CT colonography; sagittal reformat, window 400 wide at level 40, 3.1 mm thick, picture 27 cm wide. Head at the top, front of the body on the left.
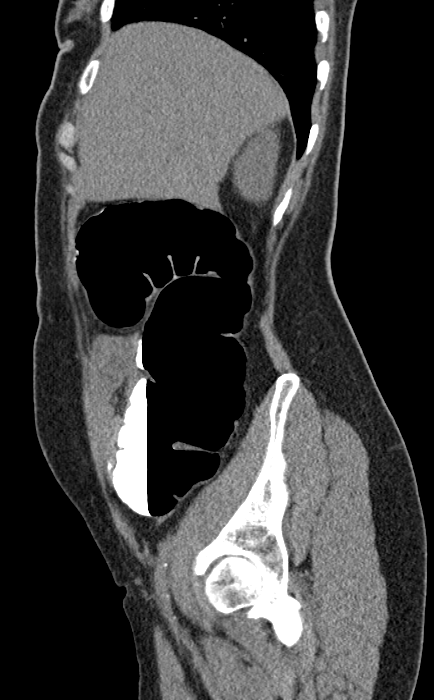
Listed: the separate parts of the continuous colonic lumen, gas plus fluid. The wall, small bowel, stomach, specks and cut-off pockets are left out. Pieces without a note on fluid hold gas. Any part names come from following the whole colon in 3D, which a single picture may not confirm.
Pixels: a box is [left, top, right, bottom], an outline [x, y, x, y, ...], a point [x, y].
Patient prone (lying on the front): fluid settles along the front wall.
The plane lies 8 cm right of the midline. One piece of colon lumen.
1. Stretch from the transverse colon to the cecum: outline [168, 201, 227, 220, 250, 261, 242, 280, 249, 302, 240, 327, 218, 333, 234, 340, 243, 354, 242, 407, 218, 447, 171, 441, 174, 452, 216, 456, 217, 464, 183, 493, 171, 492, 168, 510, 145, 515, 119, 496, 114, 481, 117, 452, 123, 449, 119, 433, 133, 390, 139, 381, 158, 384, 138, 365, 139, 340, 169, 285, 180, 279, 228, 279, 217, 269, 198, 272, 199, 252, 190, 272, 178, 273, 167, 252, 170, 277, 161, 286, 139, 271, 149, 287, 139, 318, 111, 324, 95, 310, 81, 277, 77, 239, 89, 220, 111, 207]; 5.3 cm wide; about 10% fluid, tagged bright, near 940 HU, up to 24 mm deep, fluid at [137, 339, 144, 368] and [114, 381, 151, 515].